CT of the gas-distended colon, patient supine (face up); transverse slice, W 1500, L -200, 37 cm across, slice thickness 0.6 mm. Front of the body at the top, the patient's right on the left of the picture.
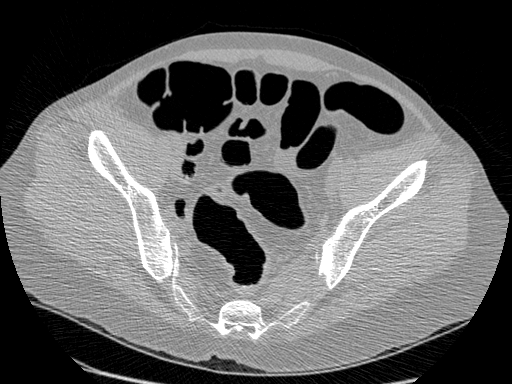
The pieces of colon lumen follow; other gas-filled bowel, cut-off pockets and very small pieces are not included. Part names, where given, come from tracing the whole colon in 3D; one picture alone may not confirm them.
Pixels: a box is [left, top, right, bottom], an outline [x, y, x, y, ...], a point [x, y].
Level: about 8 cm below the top of the iliac crests. 4 separate pieces of colon lumen.
1. Cecum, on the patient's right: [138, 61, 231, 132]; 3.9 cm wide; gas only.
2. Sigmoid colon, near the midline: outline [204, 196, 218, 205, 232, 208, 236, 218, 243, 223, 263, 252, 261, 273, 253, 281, 256, 282, 252, 288, 242, 288, 244, 283, 235, 281, 236, 263, 227, 261, 216, 248, 198, 238, 193, 218, 197, 213, 195, 207, 201, 202, 199, 198]; 3.0 cm wide; gas, with bright residue at its wall.
3. Sigmoid colon, near the midline: outline [254, 171, 280, 174, 288, 180, 296, 193, 303, 221, 301, 225, 290, 228, 276, 224, 253, 206, 247, 191, 240, 194, 234, 190, 233, 182, 237, 176]; 3.0 cm wide; gas-filled, no fluid.
4. Sigmoid colon, on the patient's left: outline [343, 82, 374, 87, 395, 100, 402, 111, 400, 127, 394, 132, 382, 133, 368, 127, 343, 108, 328, 109, 324, 102, 326, 91]; 2.7 cm wide; filled with gas.